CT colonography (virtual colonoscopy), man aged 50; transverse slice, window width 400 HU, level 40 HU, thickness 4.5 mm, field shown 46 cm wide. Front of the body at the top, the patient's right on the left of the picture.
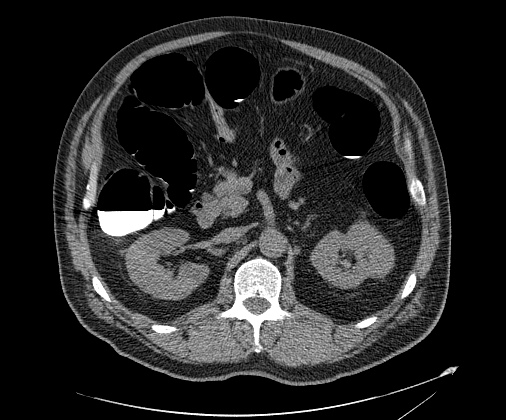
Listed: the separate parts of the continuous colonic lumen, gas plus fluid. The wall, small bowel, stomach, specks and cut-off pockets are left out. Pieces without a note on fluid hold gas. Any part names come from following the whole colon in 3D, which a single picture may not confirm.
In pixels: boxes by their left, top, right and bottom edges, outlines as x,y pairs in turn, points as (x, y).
The fluid lies against the back wall of the bowel, so the patient is supine (lying on the back).
The slice lies about 14 cm above the iliac crests. The open lumen of the colon shows in 6 places.
| Part | Side | Place | Width | Content |
| --- | --- | --- | --- | --- |
| ascending colon near the hepatic flexure | on the patient's right | outline (123,170,134,172,134,180,145,180,151,209,155,208,155,188,161,192,163,207,168,209,168,202,172,209,166,209,141,228,113,235,102,229,98,213,99,199,104,188) | 4.6 cm | about 45% fluid, tagged (1070 HU), up to 28 mm deep, fluid at (l=98, t=206, r=169, b=235) |
| transverse colon running into the hepatic flexure | on the patient's right | outline (130,99,137,103,130,109,144,108,148,113,168,117,191,147,187,161,194,161,195,169,185,174,193,175,194,181,192,187,185,190,189,196,181,205,170,197,171,184,150,171,146,162,140,162,137,157,140,149,137,147,130,152,121,142,118,123,121,111) | 4.4 cm | gas |
| transverse colon | on the patient's right | (l=132, t=54, r=202, b=106) | 4.5 cm | gas |
| transverse colon | near the midline | (l=206, t=48, r=258, b=106) | 4.0 cm | gas |
| transverse colon | on the patient's left | outline (331,89,364,100,377,112,378,122,373,141,356,158,348,158,340,152,330,136,331,127,347,118,349,107,332,119,327,119,317,108,318,95) | 3.3 cm | gas |
| descending colon near the splenic flexure | on the patient's left | (l=364, t=163, r=408, b=215) | 3.7 cm | gas |